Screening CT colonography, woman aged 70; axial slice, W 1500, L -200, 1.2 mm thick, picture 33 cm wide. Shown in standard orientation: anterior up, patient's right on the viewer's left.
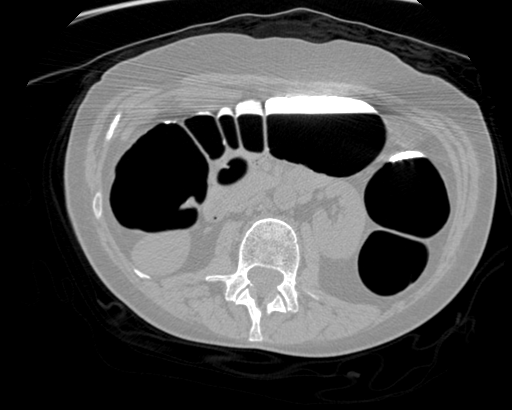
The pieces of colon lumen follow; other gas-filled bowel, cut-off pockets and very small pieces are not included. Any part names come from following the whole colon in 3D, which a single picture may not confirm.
Positions are pixels; a box gives two corners and an outline is an SVG path.
The fluid lies against the front wall of the bowel, so the patient is prone (face down).
Height: about 7 cm above the top of the iliac crests. 5 separate pieces of colon lumen.
1. Colonic loop, on the patient's right: x1=110 y1=124 x2=207 y2=231; 4.9 cm wide; no fluid.
2. Colonic loop, on the patient's right: outline M199 111L216 113L214 122L223 146V151L218 157L211 158L185 124L187 119L192 118L194 113Z; 1.6 cm wide; fluid fills about 10%, up to 6 mm deep, fluid at x1=194 y1=111 x2=216 y2=119.
3. Colonic loop, on the patient's left: x1=218 y1=96 x2=384 y2=176; 5.1 cm wide; fluid fills about 25%, tagged bright, near 1660 HU, up to 15 mm deep, fluid at x1=218 y1=96 x2=375 y2=119.
4. Colonic loop, on the patient's left: x1=358 y1=231 x2=426 y2=295; 3.7 cm wide; filled with gas.
5. Colonic loop, on the patient's left: x1=365 y1=151 x2=449 y2=237; 4.8 cm wide; about 5% fluid, contrast-tagged, about 1870 HU, up to 9 mm deep, fluid at x1=388 y1=151 x2=423 y2=164.
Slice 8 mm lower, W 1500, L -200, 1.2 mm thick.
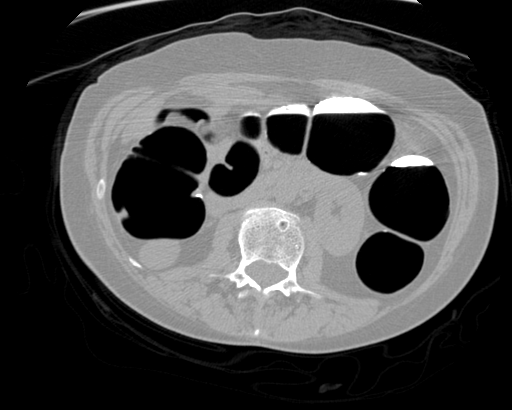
5 separate pieces of colon lumen.
1. Colonic loop, on the patient's right: x1=112 y1=127 x2=205 y2=238; 4.3 cm wide; no fluid.
2. Colonic loop, near the midline: x1=243 y1=112 x2=258 y2=137; 1.0 cm wide; 20% of it is fluid, tagged (320 HU), up to 4 mm deep, fluid at x1=243 y1=112 x2=256 y2=117.
3. Colonic loop, on the patient's left: x1=267 y1=97 x2=393 y2=174; 4.8 cm wide; 20% of it is fluid, tagged bright, near 1730 HU, up to 14 mm deep, fluid at x1=268 y1=97 x2=384 y2=118.
4. Colonic loop, on the patient's left: x1=356 y1=232 x2=423 y2=292; 3.7 cm wide; gas-filled, no fluid.
5. Colonic loop, on the patient's left: x1=369 y1=155 x2=448 y2=240; 4.7 cm wide; about 10% fluid, tagged (2640 HU), up to 10 mm deep, fluid at x1=390 y1=155 x2=433 y2=169.
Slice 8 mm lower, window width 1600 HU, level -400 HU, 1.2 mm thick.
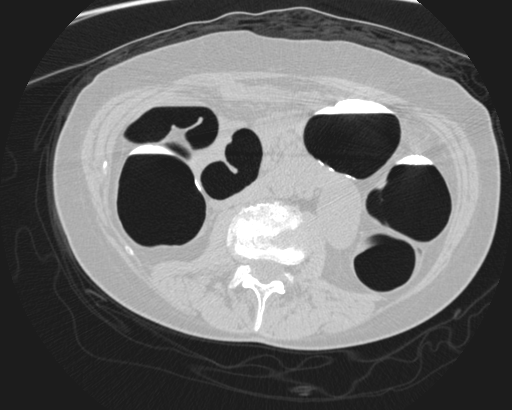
The open lumen of the colon shows in 4 places.
1. Colonic loop, on the patient's right: x1=117 y1=145 x2=204 y2=245; 5.2 cm wide; fluid fills about 5%, tagged bright, near 970 HU, up to 7 mm deep, fluid at x1=130 y1=145 x2=170 y2=155.
2. Colonic loop, on the patient's left: x1=304 y1=99 x2=399 y2=178; 4.8 cm wide; 15% of it is fluid, tagged (1900 HU), up to 12 mm deep, fluid at x1=315 y1=99 x2=391 y2=117.
3. Colonic loop, on the patient's left: x1=354 y1=235 x2=414 y2=290; 3.0 cm wide; gas-filled, no fluid.
4. Colonic loop, on the patient's left: x1=367 y1=155 x2=450 y2=240; 4.3 cm wide; 5% of it is fluid, tagged (2560 HU), up to 7 mm deep, fluid at x1=397 y1=155 x2=432 y2=165.